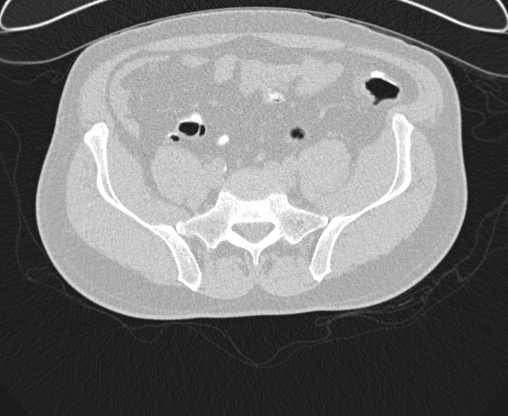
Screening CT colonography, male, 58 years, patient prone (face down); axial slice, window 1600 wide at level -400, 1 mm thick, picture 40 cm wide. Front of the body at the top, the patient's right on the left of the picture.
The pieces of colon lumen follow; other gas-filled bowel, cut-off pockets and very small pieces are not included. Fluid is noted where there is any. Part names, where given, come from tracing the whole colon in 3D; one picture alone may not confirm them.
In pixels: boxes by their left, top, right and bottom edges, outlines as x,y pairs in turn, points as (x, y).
Level: about 5 cm below the iliac crests. The open lumen of the colon shows in one place.
Sigmoid colon, on the patient's left, at (l=366, t=79, r=398, b=99): 1.4 cm wide, gas, with bright residue at its wall.